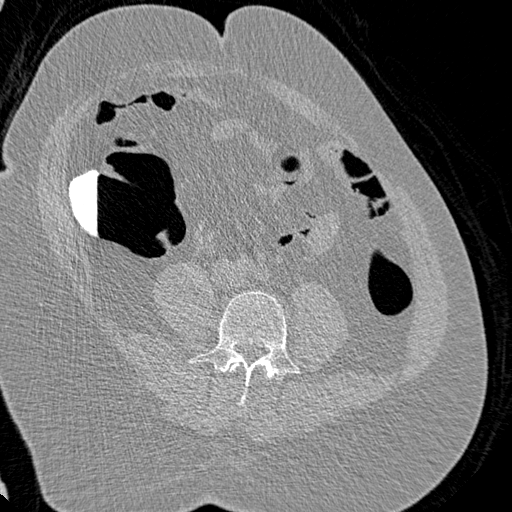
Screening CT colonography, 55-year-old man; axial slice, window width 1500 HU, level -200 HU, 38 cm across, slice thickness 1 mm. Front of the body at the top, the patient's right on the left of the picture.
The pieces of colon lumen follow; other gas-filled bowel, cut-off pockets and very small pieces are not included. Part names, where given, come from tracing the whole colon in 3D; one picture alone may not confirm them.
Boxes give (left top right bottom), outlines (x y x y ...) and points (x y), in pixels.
The fluid lies against the right wall of the bowel, so the patient is in right lateral decubitus.
The slice lies at the iliac crests. Colon lumen: 4 pieces.
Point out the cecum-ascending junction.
On the patient's right, (69 152 185 257), 4.7 cm wide, fluid fills about 15%, contrast-tagged, about 1040 HU, up to 24 mm deep, fluid at (69 171 100 237); on the patient's right, (116 138 136 146), 0.5 cm wide, no fluid.
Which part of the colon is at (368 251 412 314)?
Descending colon near the sigmoid colon, 3.1 cm wide, gas-filled, no fluid.
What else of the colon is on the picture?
Sigmoid colon, on the patient's left, (281 157 298 171), 0.9 cm wide, filled with gas.
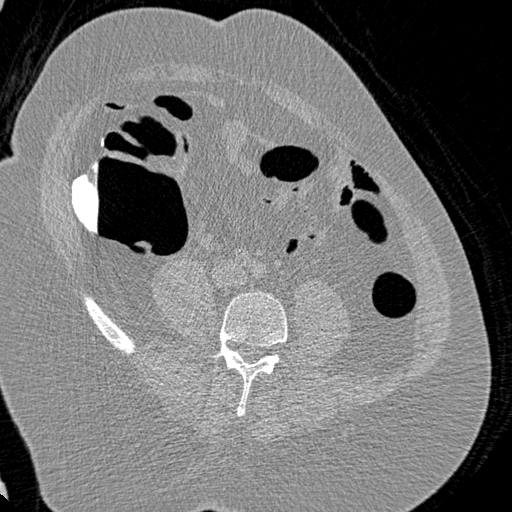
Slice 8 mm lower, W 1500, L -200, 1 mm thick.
The open lumen of the colon shows in 5 places.
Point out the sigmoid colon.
On the patient's left, (260 146 318 181), 2.6 cm wide, gas only; on the patient's left, outline (358 200 368 202 380 213 386 230 386 236 383 241 377 243 369 239 368 234 355 223 352 217 352 205), 1.9 cm wide, no fluid.
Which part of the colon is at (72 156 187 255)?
Cecum-ascending junction, 5.5 cm wide, fluid fills about 15%, tagged (980 HU), up to 20 mm deep, fluid at (72 175 98 235).
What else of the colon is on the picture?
Cecum near the ascending colon, on the patient's right, outline (146 116 159 122 173 135 176 145 172 155 149 153 141 159 127 152 117 149 111 150 105 146 107 135 114 132 132 145 140 147 142 144 124 131 121 126 128 121 139 123 140 119), 2.2 cm wide, filled with gas.
Descending colon near the sigmoid colon, on the patient's left, (372 272 415 317), 3.1 cm wide, gas-filled, no fluid.
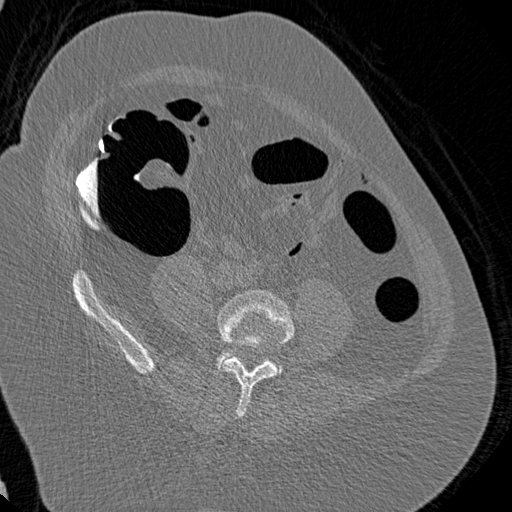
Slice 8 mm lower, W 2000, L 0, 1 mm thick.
Colon lumen: 4 pieces.
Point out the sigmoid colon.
On the patient's left, (252 138 327 184), 3.2 cm wide, gas only; on the patient's left, (343 191 395 253), 2.9 cm wide, filled with gas.
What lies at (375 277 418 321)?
Sigmoid-descending junction, 3.1 cm wide, filled with gas.
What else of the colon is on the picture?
Cecum near the ascending colon, on the patient's right, outline (135 110 150 112 158 121 172 123 185 137 188 149 182 174 157 157 149 159 134 174 138 174 138 179 132 176 147 190 178 189 188 201 188 235 182 246 168 255 149 254 115 234 104 222 98 203 96 214 76 184 78 175 92 162 96 159 96 168 99 160 110 155 104 145 103 152 99 148 103 136 122 139 118 132 109 130 109 125 111 130 118 119), 4.8 cm wide, fluid fills about 5%, tagged bright, near 1080 HU, up to 17 mm deep, fluid at (99 139 103 152) and (76 159 98 214).